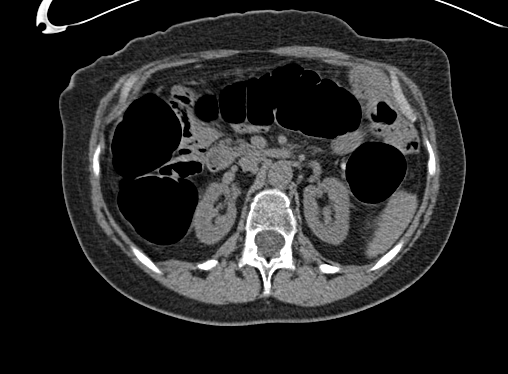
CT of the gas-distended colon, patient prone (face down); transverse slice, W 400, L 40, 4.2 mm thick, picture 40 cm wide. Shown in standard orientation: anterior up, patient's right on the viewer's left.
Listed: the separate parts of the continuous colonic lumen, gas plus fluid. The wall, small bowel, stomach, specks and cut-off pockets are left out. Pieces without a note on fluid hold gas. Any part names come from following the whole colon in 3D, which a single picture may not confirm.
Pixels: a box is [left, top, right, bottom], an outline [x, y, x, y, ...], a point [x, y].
Height: about 9 cm above the iliac crests. Colon lumen: 7 pieces.
Transverse colon, on the patient's right, at [113, 97, 179, 169]: 4.2 cm wide. Transverse colon, on the patient's right, at [115, 161, 142, 175]: 0.8 cm wide. Ascending colon near the hepatic flexure, on the patient's right, at [118, 177, 196, 243]: 4.5 cm wide. Transverse colon, on the patient's right, at [200, 102, 214, 115]: 0.9 cm wide. Transverse colon, on the patient's right, at [221, 85, 244, 120]: 1.8 cm wide. Transverse colon, on the patient's left, at [248, 66, 359, 136]: 3.7 cm wide. Descending colon, on the patient's left, at [347, 143, 404, 201]: 4.2 cm wide.